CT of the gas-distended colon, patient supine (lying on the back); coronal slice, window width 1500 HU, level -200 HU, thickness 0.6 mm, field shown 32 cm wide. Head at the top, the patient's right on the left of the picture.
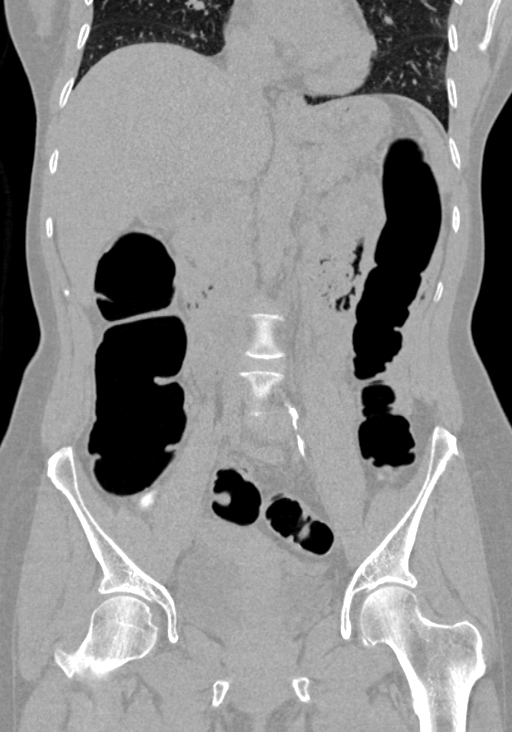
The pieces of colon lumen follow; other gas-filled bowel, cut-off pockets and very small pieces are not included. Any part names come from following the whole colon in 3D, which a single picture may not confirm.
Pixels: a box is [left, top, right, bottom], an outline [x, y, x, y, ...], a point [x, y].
8 separate pieces of colon lumen.
1. Stretch from the ascending colon to the cecum, on the patient's right: [89, 316, 185, 494]; 5.0 cm wide; gas only.
2. Ascending colon, on the patient's right: [95, 233, 174, 320]; 4.5 cm wide; no fluid.
3. Cecum, on the patient's right: [141, 493, 153, 506]; 0.6 cm wide; fluid-filled, almost no gas, tagged (540 HU).
4. Sigmoid colon, near the midline: [213, 470, 260, 524]; 1.8 cm wide; gas-filled, no fluid.
5. Sigmoid colon, near the midline: [267, 498, 301, 540]; 1.8 cm wide; gas-filled, no fluid.
6. Sigmoid colon, on the patient's left: [301, 521, 332, 553]; 1.4 cm wide; gas-filled, no fluid.
7. Descending colon running into the splenic flexure, on the patient's left: outline [399, 139, 414, 142, 430, 170, 440, 206, 439, 228, 427, 264, 419, 273, 415, 295, 406, 307, 408, 314, 401, 325, 392, 328, 400, 334, 400, 347, 383, 363, 383, 370, 371, 377, 358, 378, 353, 343, 356, 310, 368, 275, 378, 265, 376, 248, 387, 220, 384, 165, 391, 146]; 3.4 cm wide; gas only.
8. Descending colon near the sigmoid colon, on the patient's left: [359, 385, 413, 466]; 2.9 cm wide; gas-filled, no fluid.